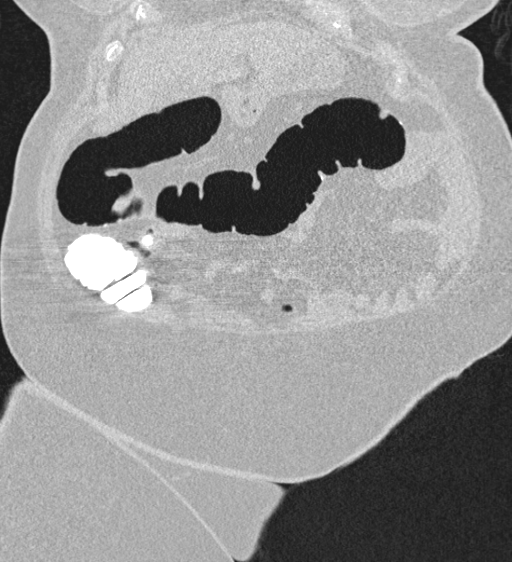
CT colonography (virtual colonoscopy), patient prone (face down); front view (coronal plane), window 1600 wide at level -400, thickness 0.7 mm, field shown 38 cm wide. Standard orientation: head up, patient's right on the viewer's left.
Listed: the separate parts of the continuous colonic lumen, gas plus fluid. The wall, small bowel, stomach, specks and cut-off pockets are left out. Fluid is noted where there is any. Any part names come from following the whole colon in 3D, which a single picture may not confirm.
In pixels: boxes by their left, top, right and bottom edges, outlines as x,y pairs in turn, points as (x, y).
4 separate pieces of colon lumen.
1. Colonic loop, on the patient's right: outline (203,97,216,102,220,117,215,132,202,145,190,152,181,147,174,155,140,166,104,169,106,177,123,174,131,184,110,207,110,212,118,216,114,221,76,223,62,214,57,197,59,180,72,153,85,141,106,138,142,116); 4.1 cm wide.
2. Colonic loop, on the patient's right: outline (88,234,110,237,135,252,138,260,133,270,146,272,142,286,149,287,152,296,146,308,127,312,101,297,105,289,121,282,131,272,98,289,83,285,71,273,65,261,68,247,78,237); 3.7 cm wide; filled with fluid, tagged (1460 HU).
3. Colonic loop, on the patient's right: (l=141, t=234, r=152, b=247); 0.8 cm wide; filled with fluid, tagged bright, near 600 HU.
4. Colonic loop, across the midline: outline (349,98,376,105,380,120,390,115,397,121,404,138,399,160,371,168,363,165,359,156,354,166,343,166,335,159,335,172,317,170,320,182,311,193,311,202,304,203,305,209,294,221,271,234,242,233,234,224,230,230,215,232,200,222,167,221,157,214,158,196,164,189,175,187,179,197,190,182,197,187,201,201,206,178,225,170,249,174,251,188,258,190,261,182,257,165,268,161,266,155,277,138,295,125,303,128,304,116,317,108); 4.4 cm wide.